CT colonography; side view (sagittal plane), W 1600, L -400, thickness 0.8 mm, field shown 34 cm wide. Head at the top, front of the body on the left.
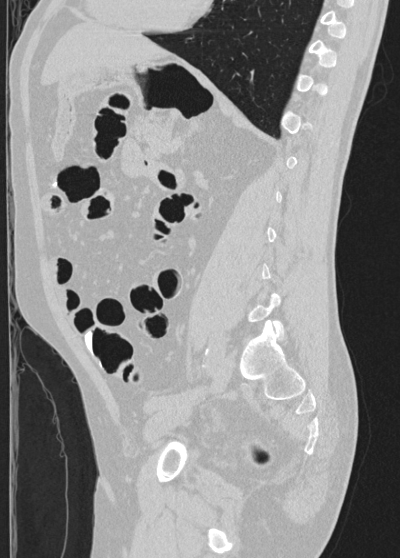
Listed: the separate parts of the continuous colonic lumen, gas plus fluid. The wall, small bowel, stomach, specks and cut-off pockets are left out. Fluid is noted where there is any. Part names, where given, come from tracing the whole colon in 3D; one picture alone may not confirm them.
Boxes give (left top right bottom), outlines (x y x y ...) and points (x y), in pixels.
Patient prone (face down): fluid settles along the anterior wall.
The plane lies 3 cm left of the midline. 4 separate pieces of colon lumen.
1. Transverse colon: (58 166 99 201); 2.5 cm wide.
2. Sigmoid colon: outline (95 329 103 330 102 332 106 334 115 333 131 346 132 352 130 357 123 359 112 372 108 372 100 364 102 362 100 358 91 351 86 344 85 335 88 332 93 332); 2.5 cm wide; fluid fills about 10%, contrast-tagged, about 1160 HU, up to 8 mm deep, fluid at (85 332 93 349).
3. Sigmoid colon: (123 365 132 381); 0.5 cm wide.
4. Rectum near the sigmoid colon: (257 452 266 461); 0.7 cm wide.